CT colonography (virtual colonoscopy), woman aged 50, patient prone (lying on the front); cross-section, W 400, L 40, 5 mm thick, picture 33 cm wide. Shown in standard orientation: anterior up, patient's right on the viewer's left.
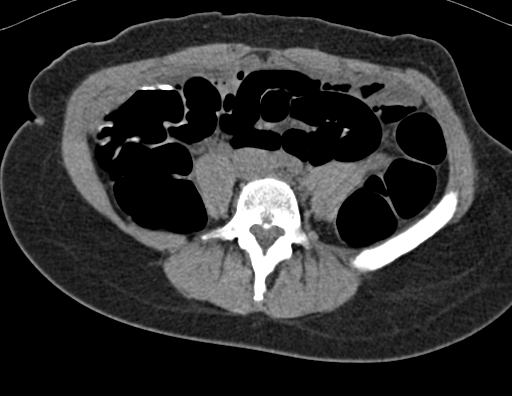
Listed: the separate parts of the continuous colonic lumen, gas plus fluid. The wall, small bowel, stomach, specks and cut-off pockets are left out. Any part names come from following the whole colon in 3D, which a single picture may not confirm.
Boxes give (left top right bottom), outlines (x y x y ...) and points (x y), in pixels.
Height: at the top of the iliac crests. Colon lumen: 6 pieces.
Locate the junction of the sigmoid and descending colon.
On the patient's left, (338 191 394 243), 3.1 cm wide, gas only; on the patient's left, (367 177 384 193), 0.7 cm wide, filled with gas; on the patient's left, (385 160 434 216), 2.8 cm wide, filled with gas.
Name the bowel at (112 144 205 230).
Ascending colon near the cecum, 3.0 cm wide, no fluid.
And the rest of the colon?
Cecum, on the patient's right, (114 86 181 142), 2.5 cm wide, fluid fills about 5%, contrast-tagged, about 270 HU, up to 4 mm deep, fluid at (141 86 171 91).
Sigmoid colon, on the patient's left, (398 115 444 162), 2.6 cm wide, filled with gas.